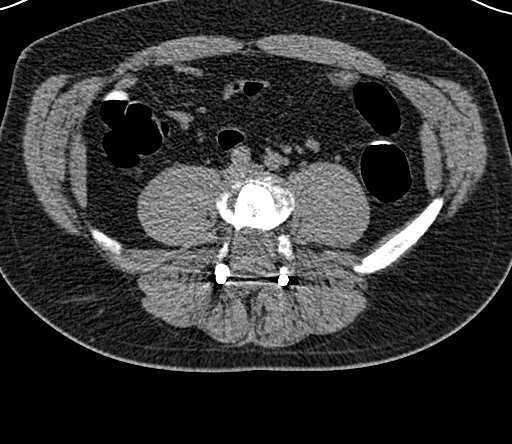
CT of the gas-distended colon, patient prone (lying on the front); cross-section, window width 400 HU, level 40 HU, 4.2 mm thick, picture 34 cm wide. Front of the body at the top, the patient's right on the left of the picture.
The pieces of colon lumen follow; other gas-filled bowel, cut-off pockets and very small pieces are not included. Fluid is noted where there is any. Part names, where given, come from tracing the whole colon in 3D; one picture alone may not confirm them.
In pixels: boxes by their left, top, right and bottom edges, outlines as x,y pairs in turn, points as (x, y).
Height: about 1 cm below the iliac crests. The open lumen of the colon shows in 4 places.
Cecum, on the patient's right, at outline (112,93,121,93,125,96,124,107,121,111,123,118,127,116,129,107,132,105,141,106,148,111,148,121,153,123,159,135,159,144,154,150,147,153,137,151,107,121,103,107,106,97): 2.0 cm wide, about 10% fluid, contrast-tagged, about 330 HU, up to 7 mm deep, fluid at (l=105, t=93, r=125, b=102). Cecum, on the patient's right, at outline (109,135,123,144,135,156,135,161,133,163,121,164,111,157,105,147,106,138): 1.2 cm wide. Junction of the sigmoid and descending colon, on the patient's left, at (l=356, t=84, r=397, b=132): 2.1 cm wide. Junction of the sigmoid and descending colon, on the patient's left, at (l=362, t=146, r=408, b=200): 2.9 cm wide, gas-filled; some tagged residue lies along the wall.